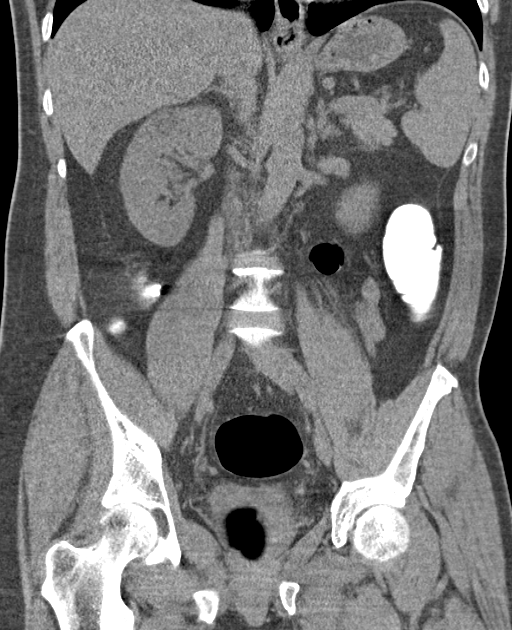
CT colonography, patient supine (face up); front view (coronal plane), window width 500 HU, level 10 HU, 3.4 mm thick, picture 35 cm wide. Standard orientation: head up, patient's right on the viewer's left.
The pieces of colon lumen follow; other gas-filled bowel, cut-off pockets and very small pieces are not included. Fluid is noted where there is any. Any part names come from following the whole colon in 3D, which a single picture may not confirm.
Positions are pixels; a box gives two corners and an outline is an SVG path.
The open lumen of the colon shows in 3 places.
Rectosigmoid region, near the midline, at x1=216 y1=416 x2=300 y2=474: 3.9 cm wide. Rectum, near the midline, at x1=244 y1=531 x2=256 y2=550: 0.6 cm wide. Descending colon, on the patient's left, at x1=384 y1=205 x2=440 y2=312: 3.1 cm wide, fluid-filled, almost no gas, tagged bright, near 640 HU.